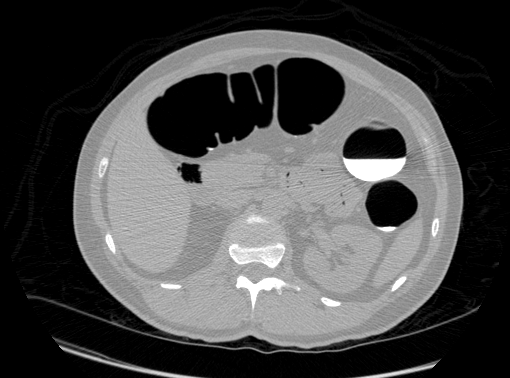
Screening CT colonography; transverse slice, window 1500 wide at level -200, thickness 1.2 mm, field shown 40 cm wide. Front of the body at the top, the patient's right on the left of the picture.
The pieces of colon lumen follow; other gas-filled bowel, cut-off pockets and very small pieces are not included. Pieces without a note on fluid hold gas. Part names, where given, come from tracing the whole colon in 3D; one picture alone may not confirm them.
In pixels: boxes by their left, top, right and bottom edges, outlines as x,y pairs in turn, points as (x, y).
The fluid lies against the back wall of the bowel, so the patient is supine.
Level: about 11 cm above the top of the iliac crests. The open lumen of the colon shows in 4 places.
1. Loop of colon, on the patient's right: (l=148, t=65, r=273, b=156); 5.0 cm wide.
2. Loop of colon, on the patient's left: (l=278, t=58, r=343, b=134); 4.8 cm wide.
3. Loop of colon, on the patient's left: (l=344, t=128, r=405, b=180); 3.9 cm wide; 40% of it is fluid, tagged bright, near 1660 HU, up to 20 mm deep, fluid at (l=344, t=156, r=403, b=180).
4. Loop of colon, on the patient's left: (l=366, t=181, r=416, b=225); 3.4 cm wide; gas, with bright residue at its wall.
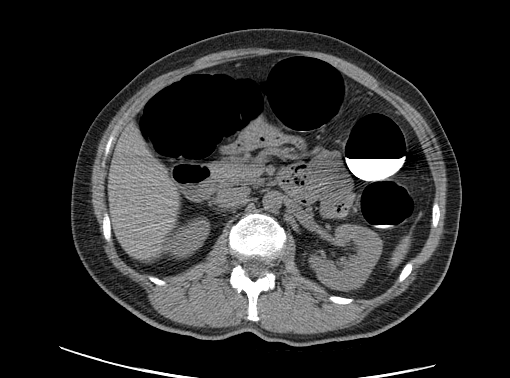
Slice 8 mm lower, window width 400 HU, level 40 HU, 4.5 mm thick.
Colon lumen: 5 pieces.
1. Loop of colon, on the patient's right: (l=145, t=75, r=239, b=157); 5.5 cm wide.
2. Loop of colon, near the midline: (l=239, t=82, r=261, b=121); 1.6 cm wide.
3. Loop of colon, on the patient's left: (l=268, t=58, r=340, b=129); 5.0 cm wide.
4. Loop of colon, on the patient's left: (l=346, t=115, r=402, b=179); 4.3 cm wide; fluid fills about 35%, contrast-tagged, about 1690 HU, up to 19 mm deep, fluid at (l=347, t=156, r=402, b=179).
5. Loop of colon, on the patient's left: (l=362, t=183, r=406, b=223); 3.1 cm wide; gas-filled; some tagged residue lies along the wall.
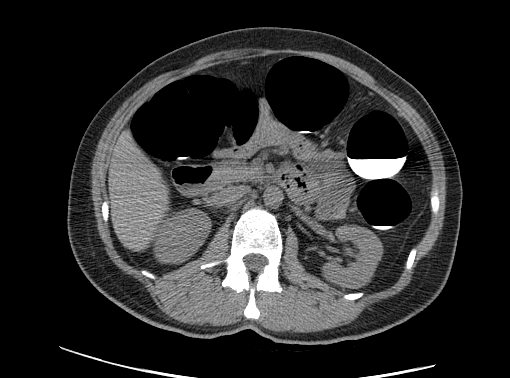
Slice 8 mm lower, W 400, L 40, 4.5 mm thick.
Colon lumen: 4 pieces.
1. Loop of colon, on the patient's right: (l=133, t=76, r=235, b=158); 4.5 cm wide.
2. Loop of colon, on the patient's left: (l=267, t=57, r=346, b=130); 5.4 cm wide.
3. Loop of colon, on the patient's left: (l=348, t=117, r=403, b=178); 4.2 cm wide; about 35% fluid, contrast-tagged, about 1700 HU, up to 19 mm deep, fluid at (l=349, t=155, r=403, b=178).
4. Loop of colon, on the patient's left: (l=359, t=180, r=410, b=224); 3.4 cm wide; gas, with bright residue at its wall.